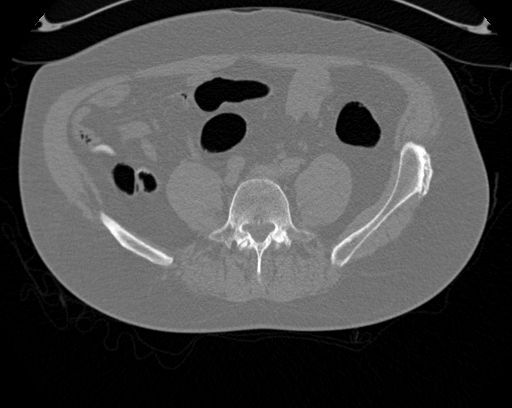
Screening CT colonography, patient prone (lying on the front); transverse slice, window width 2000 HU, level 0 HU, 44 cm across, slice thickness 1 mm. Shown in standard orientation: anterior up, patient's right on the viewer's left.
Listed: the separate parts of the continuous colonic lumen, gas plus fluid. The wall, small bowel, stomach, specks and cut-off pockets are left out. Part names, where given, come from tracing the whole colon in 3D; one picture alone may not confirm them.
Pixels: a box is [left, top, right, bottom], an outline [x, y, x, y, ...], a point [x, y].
Height: about 2 cm below the top of the iliac crests. 5 separate pieces of colon lumen.
1. Colon, on the patient's right: [114, 165, 133, 193]; 1.7 cm wide; filled with gas.
2. Colon, on the patient's right: [140, 173, 155, 190]; 0.9 cm wide; gas only.
3. Colon, on the patient's right: outline [215, 78, 257, 82, 264, 85, 267, 88, 267, 92, 261, 96, 245, 98, 239, 101, 223, 100, 216, 108, 205, 110, 197, 103, 195, 92, 199, 86]; 2.3 cm wide; no fluid.
4. Colon, on the patient's right: [201, 113, 245, 151]; 2.9 cm wide; gas-filled, no fluid.
5. Colon, on the patient's left: [336, 102, 379, 145]; 3.2 cm wide; filled with gas.